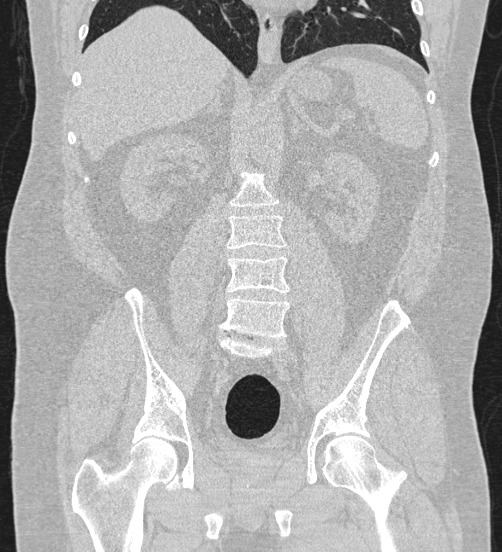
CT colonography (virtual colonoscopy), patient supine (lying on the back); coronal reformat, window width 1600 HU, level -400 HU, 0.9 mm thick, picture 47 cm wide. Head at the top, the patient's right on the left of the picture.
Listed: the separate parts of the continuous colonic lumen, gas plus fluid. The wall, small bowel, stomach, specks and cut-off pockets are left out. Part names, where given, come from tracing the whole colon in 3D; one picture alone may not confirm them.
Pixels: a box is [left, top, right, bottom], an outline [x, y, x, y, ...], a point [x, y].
Colon lumen: one piece.
1. Rectum, near the midline: [226, 375, 279, 438]; 4.9 cm wide; gas only.